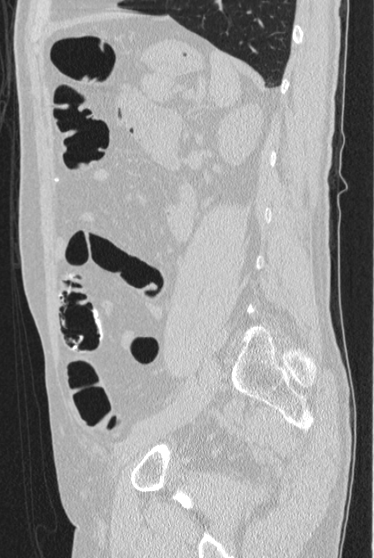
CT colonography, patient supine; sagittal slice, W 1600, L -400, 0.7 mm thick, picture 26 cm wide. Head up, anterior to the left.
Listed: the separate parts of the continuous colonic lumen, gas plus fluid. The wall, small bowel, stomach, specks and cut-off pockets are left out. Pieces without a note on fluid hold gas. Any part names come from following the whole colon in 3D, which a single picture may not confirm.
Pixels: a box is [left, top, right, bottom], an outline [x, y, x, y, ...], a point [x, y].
The plane lies 5 cm left of the midline. 5 separate pieces of colon lumen.
| Part | Place | Width | Content |
| --- | --- | --- | --- |
| splenic flexure running into the transverse colon | [51, 36, 114, 80] | 2.6 cm | gas |
| transverse colon | outline [62, 85, 83, 99, 76, 107, 78, 112, 88, 109, 90, 113, 84, 116, 86, 119, 101, 121, 108, 130, 106, 147, 99, 146, 96, 149, 103, 153, 102, 156, 88, 162, 78, 162, 73, 168, 69, 168, 64, 161, 64, 154, 67, 152, 64, 141, 78, 131, 75, 128, 62, 131, 57, 123, 59, 120, 54, 115, 54, 109, 64, 110, 70, 106, 68, 103, 54, 101, 55, 92] | 2.1 cm | gas |
| sigmoid colon | outline [64, 292, 67, 297, 71, 293, 84, 295, 84, 298, 79, 298, 75, 302, 77, 305, 91, 304, 91, 308, 88, 309, 92, 314, 94, 324, 100, 325, 103, 336, 98, 340, 94, 349, 80, 349, 79, 345, 84, 338, 83, 334, 77, 334, 78, 337, 76, 339, 71, 336, 65, 337, 66, 335, 62, 327, 68, 328, 66, 326, 66, 319, 60, 309, 62, 306, 62, 312, 64, 313, 69, 302, 65, 301, 67, 298] | 1.9 cm | about 5% fluid, tagged bright, near 340 HU, up to 6 mm deep, fluid at [96, 326, 103, 339] |
| sigmoid colon | [68, 361, 97, 387] | 1.7 cm | gas |
| sigmoid colon | [74, 387, 109, 425] | 2.2 cm | gas |